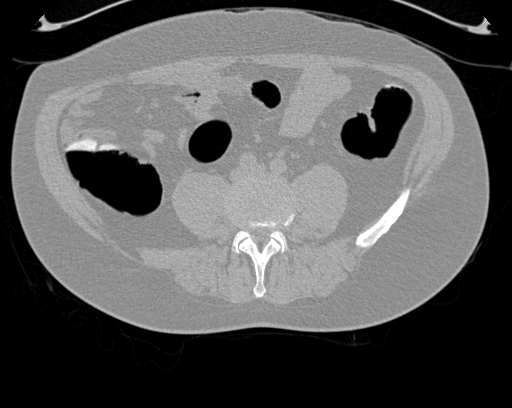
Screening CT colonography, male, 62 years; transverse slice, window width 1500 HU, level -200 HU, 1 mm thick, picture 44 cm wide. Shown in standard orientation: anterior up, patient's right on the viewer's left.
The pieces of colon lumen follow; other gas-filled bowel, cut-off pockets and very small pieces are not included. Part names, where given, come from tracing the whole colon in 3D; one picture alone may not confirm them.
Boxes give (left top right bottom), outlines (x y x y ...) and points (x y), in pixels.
Patient prone (lying on the front): fluid settles along the front wall.
The slice lies at the iliac crests. Colon lumen: 4 pieces.
1. Loop of colon, on the patient's right: outline (83 140 115 146 119 156 126 153 139 165 153 167 161 186 157 206 144 214 133 214 115 208 82 187 70 169 66 148); 4.3 cm wide; 10% of it is fluid, tagged bright, near 370 HU, up to 12 mm deep, fluid at (66 140 117 153).
2. Loop of colon, on the patient's right: (189 121 230 161); 3.0 cm wide; gas-filled, no fluid.
3. Loop of colon, near the midline: (252 81 279 107); 1.7 cm wide; gas-filled, no fluid.
4. Loop of colon, on the patient's left: outline (392 87 406 92 411 100 408 115 393 146 386 156 366 158 351 152 342 141 341 133 345 123 358 114 363 114 370 131 375 133 377 129 372 109 376 97 382 89); 3.1 cm wide; gas-filled, no fluid.